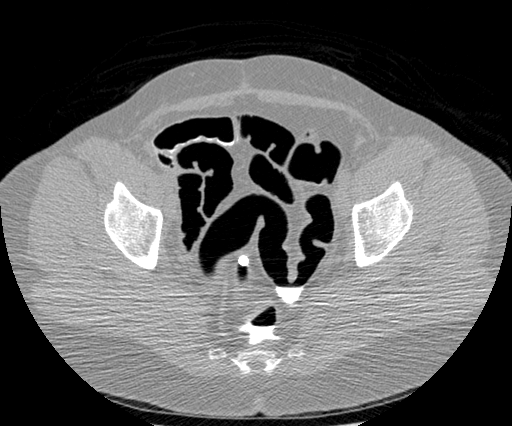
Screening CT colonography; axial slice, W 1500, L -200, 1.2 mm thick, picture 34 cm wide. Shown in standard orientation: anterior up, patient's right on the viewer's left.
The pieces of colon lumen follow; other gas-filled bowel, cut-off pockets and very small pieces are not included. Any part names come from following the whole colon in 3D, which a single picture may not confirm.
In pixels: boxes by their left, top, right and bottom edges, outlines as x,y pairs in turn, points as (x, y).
Patient supine (face up): fluid settles along the back wall.
The slice lies about 11 cm below the iliac crests. 3 separate pieces of colon lumen.
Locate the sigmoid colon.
Across the midline, outline (251,195,273,201,285,216,286,232,280,246,286,255,284,277,289,286,303,277,298,276,298,264,306,258,300,238,313,221,307,201,316,195,328,200,333,222,331,238,327,242,310,240,324,253,291,303,278,294,275,279,263,265,259,249,259,234,266,223,263,214,257,216,243,245,220,255,210,271,202,266,201,243,212,223), 2.5 cm wide, about 5% fluid, contrast-tagged, about 1310 HU, up to 13 mm deep, fluid at (l=276, t=284, r=302, b=303); on the patient's left, (l=289, t=142, r=339, b=182), 2.0 cm wide, gas only.
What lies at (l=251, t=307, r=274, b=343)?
Upper rectum or lowest sigmoid colon, 1.4 cm wide, about 60% fluid, tagged bright, near 1220 HU, up to 14 mm deep, fluid at (l=251, t=323, r=274, b=343).